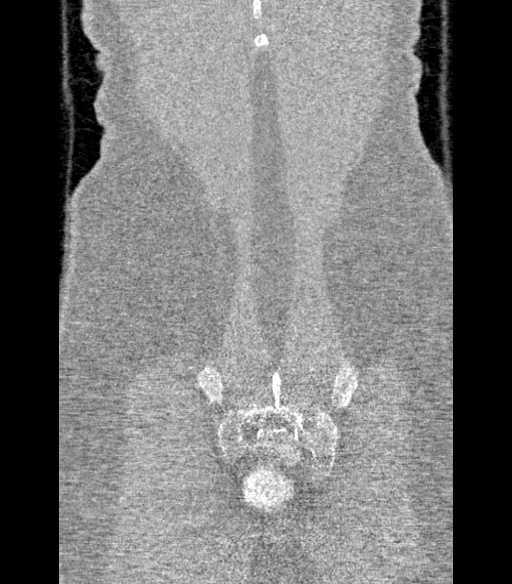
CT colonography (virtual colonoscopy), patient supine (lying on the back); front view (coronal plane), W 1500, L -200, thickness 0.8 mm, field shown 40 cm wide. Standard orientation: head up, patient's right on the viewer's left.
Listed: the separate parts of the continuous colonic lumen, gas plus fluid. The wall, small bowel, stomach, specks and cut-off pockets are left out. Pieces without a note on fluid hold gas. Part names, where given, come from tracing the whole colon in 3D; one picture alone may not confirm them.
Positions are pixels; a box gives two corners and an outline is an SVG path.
Colon lumen: one piece.
1. Loop of colon, near the midline: x1=242 y1=464 x2=295 y2=509; 2.9 cm wide; fluid-filled, almost no gas, contrast-tagged, about 380 HU.